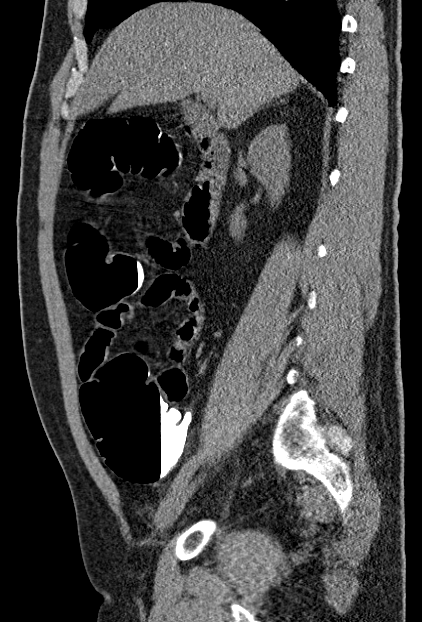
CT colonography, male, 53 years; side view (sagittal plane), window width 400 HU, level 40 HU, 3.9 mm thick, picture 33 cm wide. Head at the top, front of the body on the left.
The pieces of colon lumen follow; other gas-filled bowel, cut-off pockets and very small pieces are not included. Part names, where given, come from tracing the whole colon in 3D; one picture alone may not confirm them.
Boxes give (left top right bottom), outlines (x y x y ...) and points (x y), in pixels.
The fluid lies against the posterior wall of the bowel, so the patient is supine (lying on the back).
The plane lies 4 cm right of the midline. 3 separate pieces of colon lumen.
Transverse colon at outline (78 226 92 231 91 238 101 237 99 240 106 248 100 258 103 264 111 265 117 256 129 257 139 263 142 282 138 289 96 309 88 307 75 294 66 257 69 250 87 239 71 242 73 231): 3.4 cm wide, a little fluid, tagged (1100 HU), up to 5 mm deep, fluid at (136 265 142 286). Transverse colon running into the hepatic flexure at outline (135 117 150 122 158 130 156 147 161 145 163 135 171 142 175 154 171 163 154 174 147 174 143 162 133 172 131 161 126 165 127 170 123 170 110 154 107 159 111 167 107 170 119 178 117 187 110 191 98 191 91 185 83 188 76 182 73 176 76 172 70 169 69 163 81 131 88 122 114 119 123 120 128 128): 2.9 cm wide, no fluid. Cecum near the ascending colon at outline (124 355 144 364 143 384 153 384 167 408 175 409 185 420 181 455 161 478 158 475 152 480 132 481 119 474 107 463 108 458 98 446 104 437 94 436 82 408 82 386 99 384 100 371): 6.1 cm wide, 15% of it is fluid, tagged bright, near 1050 HU, up to 23 mm deep, fluid at (158 399 186 478).